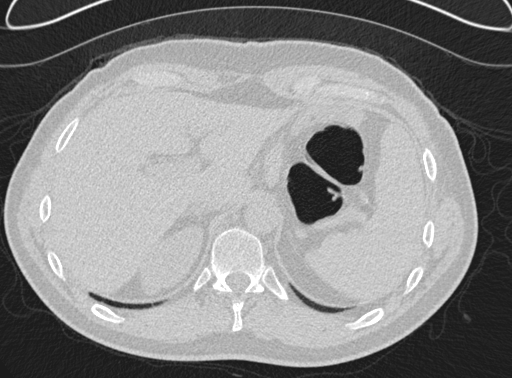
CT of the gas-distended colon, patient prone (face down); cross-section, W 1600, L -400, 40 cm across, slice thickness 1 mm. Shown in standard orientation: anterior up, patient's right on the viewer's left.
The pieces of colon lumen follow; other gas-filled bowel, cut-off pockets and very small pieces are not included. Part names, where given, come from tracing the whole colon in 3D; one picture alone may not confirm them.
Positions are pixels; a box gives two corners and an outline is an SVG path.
Level: about 19 cm above the top of the iliac crests. The open lumen of the colon shows in 2 places.
1. Descending colon near the left colic (splenic) flexure, on the patient's left: outline M299 163L304 164L338 188V191L330 186L326 187V191L332 195L330 199L333 202L338 198L341 199V204L334 213L311 222L302 221L299 218L288 188L290 170Z; 2.8 cm wide; no fluid.
2. Left colic (splenic) flexure, on the patient's left: x1=307 y1=126 x2=363 y2=184; 3.6 cm wide; filled with gas.
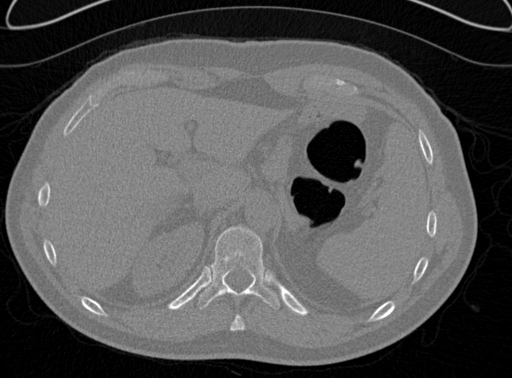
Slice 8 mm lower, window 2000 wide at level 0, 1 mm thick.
Colon lumen: 2 pieces.
1. Descending colon near the left colic (splenic) flexure, on the patient's left: x1=291 y1=178 x2=344 y2=225; 2.7 cm wide; gas-filled, no fluid.
2. Left colic (splenic) flexure, on the patient's left: x1=307 y1=121 x2=364 y2=181; 3.7 cm wide; filled with gas.
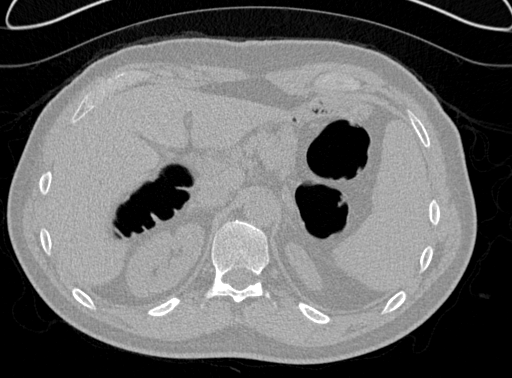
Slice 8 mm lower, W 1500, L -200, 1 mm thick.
The open lumen of the colon shows in 3 places.
1. Transverse colon running into the hepatic flexure, on the patient's right: outline M175 165L185 168L190 176L191 184L188 186H174L176 190L185 191L188 198L179 208L173 207L172 215L166 219L150 211L149 215L154 222L152 226L147 228L142 224L140 232L132 230L128 236L125 235L114 223L118 221L117 212L121 205L144 185L158 179L168 166Z; 2.6 cm wide; gas only.
2. Descending colon near the left colic (splenic) flexure, on the patient's left: x1=295 y1=185 x2=347 y2=237; 2.9 cm wide; filled with gas.
3. Left colic (splenic) flexure running into the transverse colon, on the patient's left: x1=307 y1=120 x2=369 y2=178; 3.9 cm wide; no fluid.